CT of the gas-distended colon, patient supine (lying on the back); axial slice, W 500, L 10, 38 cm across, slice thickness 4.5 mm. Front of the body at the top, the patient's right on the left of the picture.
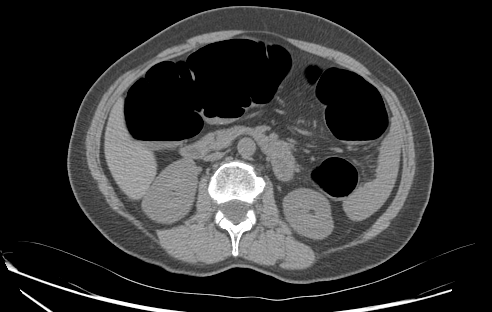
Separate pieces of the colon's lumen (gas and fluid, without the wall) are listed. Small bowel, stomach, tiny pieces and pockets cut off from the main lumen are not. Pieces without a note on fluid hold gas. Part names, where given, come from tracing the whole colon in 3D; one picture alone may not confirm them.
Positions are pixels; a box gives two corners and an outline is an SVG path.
Height: about 9 cm above the iliac crests. The open lumen of the colon shows in 3 places.
Stretch from the transverse colon to the ascending colon, across the midline, at outline M231 40L253 42L269 66L268 48H280L287 54L288 67L268 100L257 102L250 94L249 103L239 106L243 111L237 116H208L203 106L194 107L192 112L202 122L200 129L191 136L170 139L161 147L133 134L126 116L128 93L140 80L147 85L152 83L147 77L151 68L170 62L181 80V63L195 83L196 72L188 58L206 46Z: 4.9 cm wide, a little fluid, untagged (10 HU), up to 7 mm deep, fluid at x1=149 y1=139 x2=169 y2=147. Transverse colon, on the patient's left, at x1=317 y1=69 x2=386 y2=139: 3.7 cm wide. Descending colon, on the patient's left, at x1=323 y1=158 x2=356 y2=195: 2.5 cm wide.